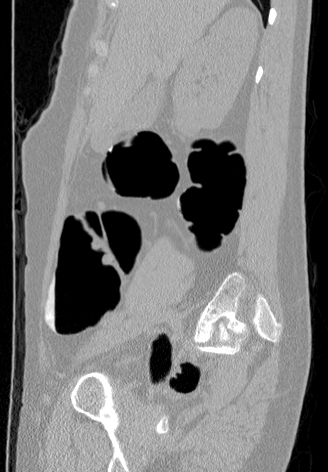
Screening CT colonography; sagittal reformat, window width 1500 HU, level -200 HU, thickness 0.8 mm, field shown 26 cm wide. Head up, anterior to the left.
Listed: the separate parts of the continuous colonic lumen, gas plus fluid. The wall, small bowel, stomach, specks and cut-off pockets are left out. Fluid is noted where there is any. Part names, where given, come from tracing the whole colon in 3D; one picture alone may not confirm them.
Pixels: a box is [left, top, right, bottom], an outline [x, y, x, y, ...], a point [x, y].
Position: prone (lying on the front), as the fluid layers on the anterior side.
The plane lies 6 cm right of the midline. Colon lumen: 5 pieces.
| Part | Place | Width | Content |
| --- | --- | --- | --- |
| cecum | outline [69, 216, 79, 221, 91, 238, 90, 248, 103, 253, 101, 264, 116, 271, 119, 299, 95, 324, 74, 333, 60, 333, 48, 324, 46, 307, 56, 276, 64, 223] | 4.9 cm | about 5% fluid, tagged bright, near 390 HU, up to 9 mm deep, fluid at [46, 277, 56, 331] |
| cecum | [86, 212, 101, 236] | 0.8 cm | gas |
| cecum-ascending junction | outline [113, 211, 131, 217, 140, 231, 139, 249, 128, 272, 125, 272, 120, 266, 111, 249, 102, 220, 103, 213] | 2.5 cm | gas |
| transverse colon | [106, 131, 178, 198] | 4.2 cm | gas |
| ascending colon near the hepatic flexure | [180, 139, 245, 250] | 3.7 cm | gas |